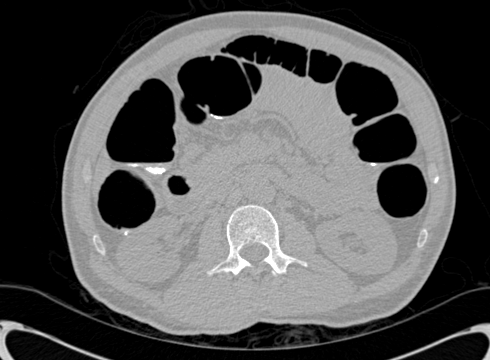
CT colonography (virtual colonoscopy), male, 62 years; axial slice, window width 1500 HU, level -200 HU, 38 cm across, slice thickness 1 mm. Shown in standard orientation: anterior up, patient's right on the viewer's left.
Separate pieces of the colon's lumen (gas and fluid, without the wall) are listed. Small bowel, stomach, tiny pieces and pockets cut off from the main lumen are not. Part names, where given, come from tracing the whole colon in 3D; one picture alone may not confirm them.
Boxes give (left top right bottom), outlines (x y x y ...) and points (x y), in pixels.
The fluid lies against the posterior wall of the bowel, so the patient is supine (lying on the back).
Height: about 8 cm above the top of the iliac crests. 7 separate pieces of colon lumen.
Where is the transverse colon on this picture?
On the patient's right, (107 79 174 173), 4.8 cm wide, 10% of it is fluid, tagged (360 HU), up to 11 mm deep, fluid at (123 160 171 173); on the patient's right, (178 56 250 122), 3.8 cm wide, gas-filled; some tagged residue lies along the wall; near the midline, outline (243 63 254 66 260 75 259 86 255 92), 0.9 cm wide, gas only; on the patient's left, (336 62 397 124), 3.7 cm wide, filled with gas; on the patient's left, (353 114 415 161), 3.3 cm wide, filled with gas.
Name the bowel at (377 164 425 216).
Descending colon, 3.7 cm wide, filled with gas.
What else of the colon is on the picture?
Ascending colon, on the patient's right, (98 170 154 228), 3.9 cm wide, no fluid.